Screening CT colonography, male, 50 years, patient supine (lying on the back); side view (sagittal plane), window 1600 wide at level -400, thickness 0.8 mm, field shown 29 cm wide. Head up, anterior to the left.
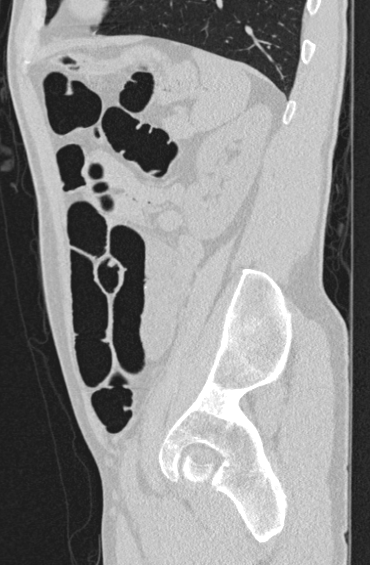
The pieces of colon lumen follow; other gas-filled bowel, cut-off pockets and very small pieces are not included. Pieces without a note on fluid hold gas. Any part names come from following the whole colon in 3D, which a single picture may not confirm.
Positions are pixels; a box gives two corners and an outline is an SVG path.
The plane lies 7 cm left of the midline. Colon lumen: 7 pieces.
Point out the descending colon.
x1=89 y1=165 x2=101 y2=178, 0.9 cm wide; x1=94 y1=183 x2=107 y2=191, 0.7 cm wide; outline M110 107L120 108L137 120L134 127L136 130L147 124L149 134L153 128L160 129L167 134L165 142L175 144L176 153L163 174L155 175L160 169L144 170L137 161L124 157V148L118 152L113 147L102 127V119Z, 2.7 cm wide; x1=102 y1=197 x2=111 y2=209, 0.7 cm wide; x1=120 y1=72 x2=153 y2=112, 2.1 cm wide.
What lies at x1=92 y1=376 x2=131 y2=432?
Sigmoid colon, 2.2 cm wide.
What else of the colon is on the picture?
Transverse colon, x1=44 y1=73 x2=100 y2=133, 2.7 cm wide.